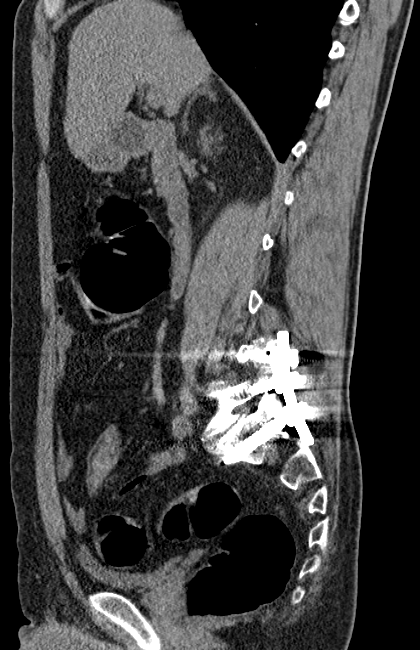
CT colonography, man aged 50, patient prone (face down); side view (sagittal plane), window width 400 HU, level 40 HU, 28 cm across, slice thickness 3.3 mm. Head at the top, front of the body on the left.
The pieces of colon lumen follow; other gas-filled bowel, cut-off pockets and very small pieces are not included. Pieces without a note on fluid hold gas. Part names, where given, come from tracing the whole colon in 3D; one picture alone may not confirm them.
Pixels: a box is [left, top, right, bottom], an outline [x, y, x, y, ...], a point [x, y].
The plane lies 3 cm right of the midline. The open lumen of the colon shows in 6 places.
1. Transverse colon: [82, 224, 167, 310]; 3.4 cm wide.
2. Transverse colon: outline [121, 200, 134, 205, 133, 209, 139, 211, 144, 216, 142, 219, 124, 226, 121, 229, 108, 232, 104, 224, 109, 219, 101, 218, 100, 211, 107, 204, 120, 202]; 1.7 cm wide.
3. Sigmoid colon: [103, 526, 144, 564]; 2.2 cm wide.
4. Sigmoid colon: [164, 508, 186, 537]; 1.3 cm wide.
5. Rectum: [190, 516, 293, 613]; 4.0 cm wide.
6. Sigmoid colon: [193, 485, 237, 536]; 2.4 cm wide.